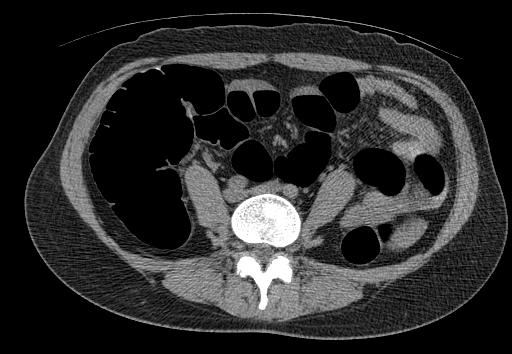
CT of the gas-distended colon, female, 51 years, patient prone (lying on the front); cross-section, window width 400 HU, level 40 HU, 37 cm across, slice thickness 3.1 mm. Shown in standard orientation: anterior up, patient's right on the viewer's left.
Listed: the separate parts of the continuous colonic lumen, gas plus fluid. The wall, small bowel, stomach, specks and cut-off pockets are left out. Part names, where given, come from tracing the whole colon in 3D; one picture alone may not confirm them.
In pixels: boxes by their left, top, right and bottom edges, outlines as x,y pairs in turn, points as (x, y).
Height: about 1 cm above the top of the iliac crests. 3 separate pieces of colon lumen.
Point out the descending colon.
On the patient's left, (l=343, t=228, r=378, b=262), 2.3 cm wide, no fluid.
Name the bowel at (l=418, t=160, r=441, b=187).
Transverse colon, 1.3 cm wide, no fluid.
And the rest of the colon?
Stretch from the ascending colon to the cecum, on the patient's right, outline (176,65,217,75,223,100,217,108,199,112,190,99,182,95,178,98,191,125,190,144,176,162,165,156,165,163,153,170,172,171,178,179,179,200,189,228,180,244,164,247,138,236,113,208,117,202,104,195,92,170,91,156,96,151,91,150,91,144,101,126,111,128,110,123,101,120,105,112,118,112,108,105,118,91,129,89,126,82,153,70,166,79,162,68), 5.1 cm wide, no fluid.
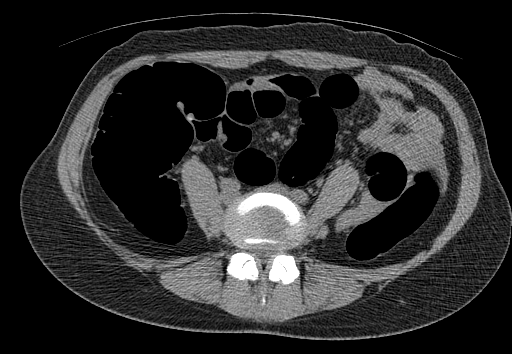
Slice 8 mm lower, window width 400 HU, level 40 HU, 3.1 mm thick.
2 separate pieces of colon lumen.
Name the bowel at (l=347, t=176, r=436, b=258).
Descending colon near the sigmoid colon, 2.3 cm wide, filled with gas.
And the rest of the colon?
Stretch from the ascending colon to the cecum, on the patient's right, outline (162,63,200,67,220,79,224,89,222,108,212,116,201,118,187,111,181,98,173,104,192,133,179,159,171,160,170,167,156,176,160,181,176,183,177,208,183,213,185,226,174,241,159,240,141,230,108,193,93,161,97,156,93,147,98,146,98,133,107,132,100,126,102,117,115,116,105,111,106,105,112,95,124,94,116,90,117,86,131,73,146,66,153,70), 5.3 cm wide, gas only.
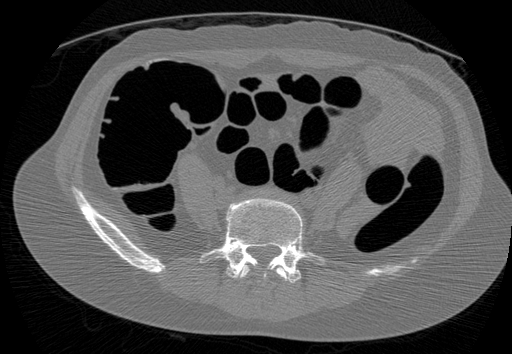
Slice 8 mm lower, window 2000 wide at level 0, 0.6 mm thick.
4 separate pieces of colon lumen.
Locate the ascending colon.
On the patient's right, (l=123, t=184, r=173, b=214), 1.7 cm wide, gas-filled, no fluid; on the patient's right, (l=150, t=214, r=174, b=230), 1.0 cm wide, no fluid.
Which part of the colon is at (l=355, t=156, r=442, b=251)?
Descending colon near the sigmoid colon, 2.4 cm wide, no fluid.
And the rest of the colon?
Cecum near the ascending colon, on the patient's right, (l=98, t=61, r=224, b=185), 5.3 cm wide, gas, with bright residue at its wall.